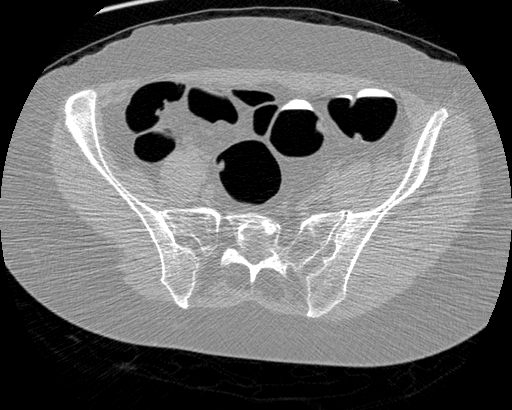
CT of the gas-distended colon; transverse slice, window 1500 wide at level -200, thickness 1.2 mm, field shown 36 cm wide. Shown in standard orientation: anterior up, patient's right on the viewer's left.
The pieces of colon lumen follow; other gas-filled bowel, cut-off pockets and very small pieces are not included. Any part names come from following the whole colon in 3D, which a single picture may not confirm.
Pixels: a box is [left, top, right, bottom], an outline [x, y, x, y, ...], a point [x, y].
Position: prone, as the fluid layers on the anterior side.
Level: about 6 cm below the iliac crests. Colon lumen: 3 pieces.
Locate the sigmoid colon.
Near the midline, [217, 141, 280, 203], 3.8 cm wide, filled with gas; on the patient's left, [270, 100, 322, 155], 3.0 cm wide, about 10% fluid, contrast-tagged, about 1180 HU, up to 8 mm deep, fluid at [282, 100, 312, 111]; sigmoid colon near the descending colon, on the patient's left, [328, 89, 396, 140], 3.2 cm wide, about 15% fluid, contrast-tagged, about 950 HU, fluid at [339, 89, 392, 102].